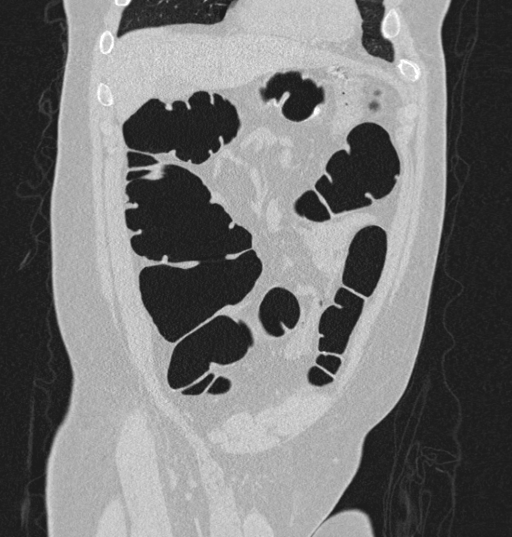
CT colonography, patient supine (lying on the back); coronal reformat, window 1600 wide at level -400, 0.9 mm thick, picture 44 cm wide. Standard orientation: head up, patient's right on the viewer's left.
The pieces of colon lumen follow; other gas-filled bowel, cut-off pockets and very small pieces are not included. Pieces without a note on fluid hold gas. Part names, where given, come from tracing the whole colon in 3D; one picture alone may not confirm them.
Boxes give (left top right bottom), outlines (x y x y ...) and points (x y), in pixels.
Colon lumen: 14 pieces.
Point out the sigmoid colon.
On the patient's right, outline (219 315 230 318 238 325 244 324 251 343 238 359 223 364 210 361 208 368 194 380 174 388 168 381 168 369 177 344), 3.8 cm wide; on the patient's right, outline (210 374 212 375 211 380 200 393 184 394 182 392 199 383), 0.9 cm wide; on the patient's right, (208 377 229 393), 1.2 cm wide; on the patient's left, (260 288 299 336), 2.7 cm wide.
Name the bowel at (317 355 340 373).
Sigmoid-descending junction, 1.3 cm wide.
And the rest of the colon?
Transverse colon running into the right colic (hepatic) flexure, on the patient's right, (123 91 238 163), 4.0 cm wide.
Stretch from the ascending colon to the cecum, on the patient's right, outline (170 165 186 169 201 181 209 193 208 202 219 205 230 218 229 229 237 225 250 234 250 247 226 253 224 259 235 260 253 250 261 264 252 287 239 301 226 303 174 341 165 338 146 308 139 276 145 267 166 265 186 270 200 261 168 261 166 254 154 260 138 254 131 238 143 230 128 227 125 212 139 206 129 201 128 173 148 170 137 178 156 181 164 177 164 169), 6.2 cm wide.
Ascending colon near the right colic (hepatic) flexure, on the patient's right, (127 152 156 167), 1.2 cm wide.
Transverse colon, on the patient's left, (262 72 324 121), 3.4 cm wide, fluid fills about 5%, near 190 HU, fluid at (306 101 324 118).
Transverse colon, on the patient's left, outline (308 191 312 191 317 196 318 200 328 213 328 219 322 221 315 221 309 219 304 214 300 214 296 210 296 203 298 199), 1.9 cm wide.
Sigmoid-descending junction, on the patient's left, (309 367 332 384), 1.4 cm wide.
Transverse colon, on the patient's left, outline (364 123 375 124 387 133 398 159 398 173 393 176 395 181 387 194 376 198 367 191 363 194 370 200 369 204 334 212 315 185 324 175 333 182 326 169 329 160 341 150 350 154 348 135), 4.3 cm wide.
Sigmoid-descending junction, on the patient's left, outline (341 288 362 299 360 313 341 353 320 350 320 338 325 336 319 331 321 316 332 305 338 309 343 307 335 301 336 294), 2.7 cm wide.
Descending colon, on the patient's left, (343 226 386 296), 3.1 cm wide.